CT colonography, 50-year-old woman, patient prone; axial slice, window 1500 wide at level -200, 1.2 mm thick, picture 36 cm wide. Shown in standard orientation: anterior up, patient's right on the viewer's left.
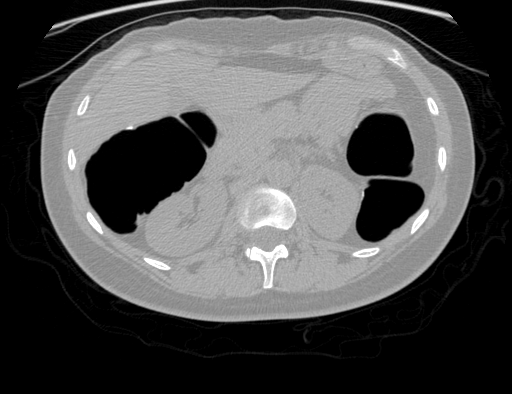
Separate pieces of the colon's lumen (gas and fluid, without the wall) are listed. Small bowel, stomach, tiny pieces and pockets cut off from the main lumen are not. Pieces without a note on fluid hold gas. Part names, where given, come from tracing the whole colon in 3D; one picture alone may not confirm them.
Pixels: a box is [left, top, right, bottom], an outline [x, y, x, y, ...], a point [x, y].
The slice lies about 12 cm above the iliac crests. Colon lumen: 3 pieces.
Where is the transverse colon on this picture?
On the patient's left, [347, 114, 412, 175], 4.0 cm wide.
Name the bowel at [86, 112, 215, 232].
Hepatic flexure, 5.5 cm wide.
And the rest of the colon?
Descending colon near the left colic (splenic) flexure, on the patient's left, [356, 180, 423, 241], 3.4 cm wide.